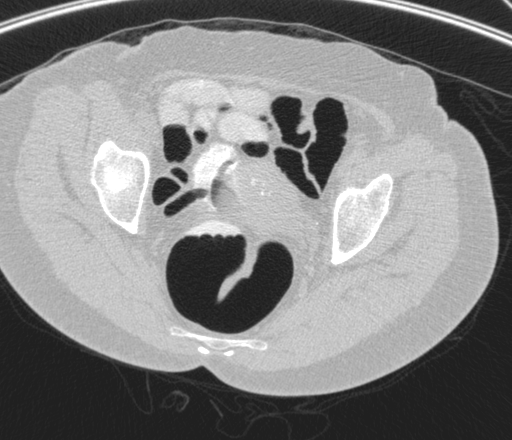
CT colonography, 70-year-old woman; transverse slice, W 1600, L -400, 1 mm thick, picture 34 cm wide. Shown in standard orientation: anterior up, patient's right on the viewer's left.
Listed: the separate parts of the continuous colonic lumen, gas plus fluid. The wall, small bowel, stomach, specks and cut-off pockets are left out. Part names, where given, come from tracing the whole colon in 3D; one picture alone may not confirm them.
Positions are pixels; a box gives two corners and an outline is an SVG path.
Position: prone, as the fluid layers on the anterior side.
The slice lies about 11 cm below the top of the iliac crests. The open lumen of the colon shows in one place.
1. Rectum near the sigmoid colon: x1=167 y1=222 x2=292 y2=332; 3.9 cm wide; 5% of it is fluid, tagged (260 HU), up to 11 mm deep, fluid at x1=189 y1=222 x2=238 y2=238.